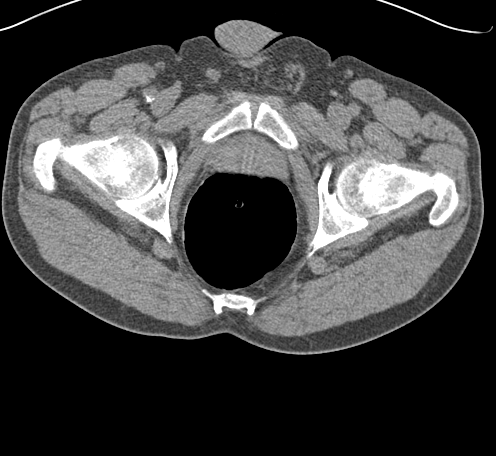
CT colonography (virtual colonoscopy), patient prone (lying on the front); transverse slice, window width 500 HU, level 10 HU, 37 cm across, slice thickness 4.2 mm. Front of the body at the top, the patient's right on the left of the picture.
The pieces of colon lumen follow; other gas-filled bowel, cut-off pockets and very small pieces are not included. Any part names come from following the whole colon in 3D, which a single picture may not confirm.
Positions are pixels; a box gives two corners and an outline is an SVG path.
Height: about 15 cm below the top of the iliac crests. One piece of colon lumen.
1. Rectum, across the midline: x1=185 y1=175 x2=295 y2=287; 7.6 cm wide; no fluid.
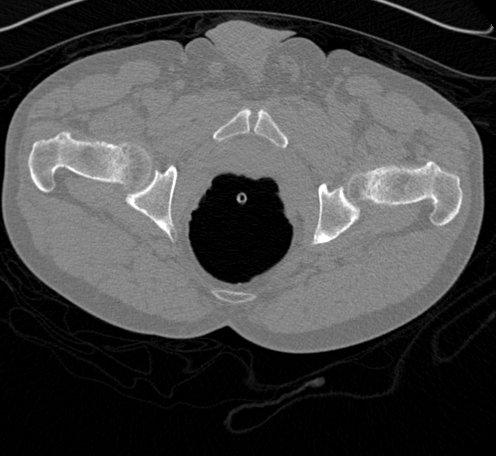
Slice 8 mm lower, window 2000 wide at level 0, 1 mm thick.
Colon lumen: one piece.
1. Rectum, across the midline: x1=189 y1=174 x2=291 y2=282; 7.0 cm wide; gas-filled, no fluid.
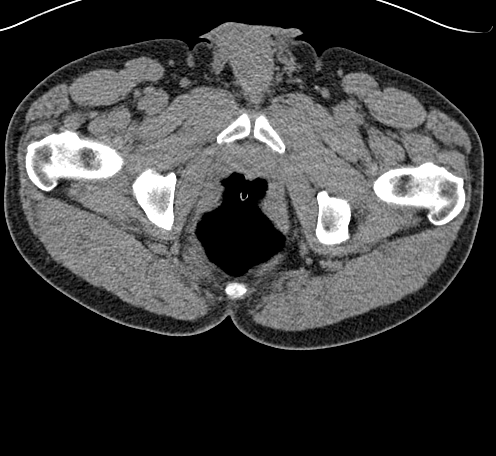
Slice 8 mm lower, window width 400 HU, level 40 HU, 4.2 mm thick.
Colon lumen: 2 pieces.
1. Rectum, near the midline: outline M229 199L232 203L237 201L246 211L254 214L260 224L267 225L266 233H272L274 240L279 243L275 250L257 258L238 273L228 270L211 256L200 234L202 223L220 211Z; 4.2 cm wide; gas only.
2. Rectum, near the midline: outline M233 175L236 177L242 176L243 181L249 184L257 180L259 182H263L264 184L262 191L259 194L257 193L255 196L250 198L248 191L242 189L238 193V197L235 188L229 190L231 183L228 181Z; 0.9 cm wide; filled with gas.